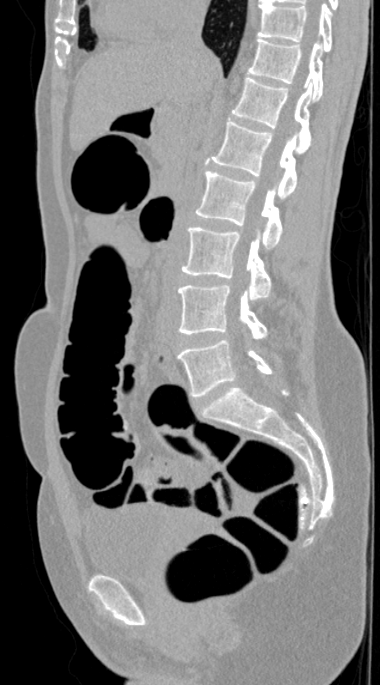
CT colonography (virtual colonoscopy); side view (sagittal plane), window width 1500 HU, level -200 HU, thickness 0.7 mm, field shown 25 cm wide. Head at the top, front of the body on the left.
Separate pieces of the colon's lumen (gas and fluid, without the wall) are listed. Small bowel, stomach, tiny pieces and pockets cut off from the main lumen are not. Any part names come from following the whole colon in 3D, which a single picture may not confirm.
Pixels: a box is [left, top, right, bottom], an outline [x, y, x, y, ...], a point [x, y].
The fluid lies against the posterior wall of the bowel, so the patient is supine (face up).
The plane lies in the midline. Colon lumen: 8 pieces.
| Part | Place | Width | Content |
| --- | --- | --- | --- |
| transverse colon | [58, 247, 134, 489] | 3.7 cm | no fluid |
| hepatic flexure | [71, 135, 148, 212] | 4.3 cm | gas-filled, no fluid |
| sigmoid colon | outline [165, 384, 183, 390, 196, 422, 238, 437, 238, 441, 224, 459, 220, 460, 208, 444, 195, 435, 194, 422, 185, 428, 179, 428, 172, 427, 168, 423, 157, 425, 152, 421, 148, 411, 149, 401, 155, 390] | 2.5 cm | filled with gas |
| sigmoid colon | [165, 436, 193, 453] | 0.8 cm | no fluid |
| rectum | [167, 535, 251, 601] | 3.8 cm | no fluid |
| rectum | outline [235, 517, 243, 517, 254, 522, 286, 547, 284, 557, 274, 569, 262, 573, 257, 567, 249, 548, 227, 530, 224, 522] | 2.0 cm | gas-filled, no fluid |
| sigmoid colon | [227, 441, 292, 491] | 3.1 cm | gas-filled, no fluid |
| upper rectum or lowest sigmoid colon | outline [295, 484, 295, 489, 298, 487, 305, 489, 307, 495, 305, 518, 315, 521, 315, 526, 313, 530, 296, 533, 293, 539, 289, 539, 254, 511, 265, 497, 285, 486] | 2.7 cm | about 25% fluid, contrast-tagged, about 300 HU, up to 14 mm deep, fluid at [295, 487, 315, 533] |